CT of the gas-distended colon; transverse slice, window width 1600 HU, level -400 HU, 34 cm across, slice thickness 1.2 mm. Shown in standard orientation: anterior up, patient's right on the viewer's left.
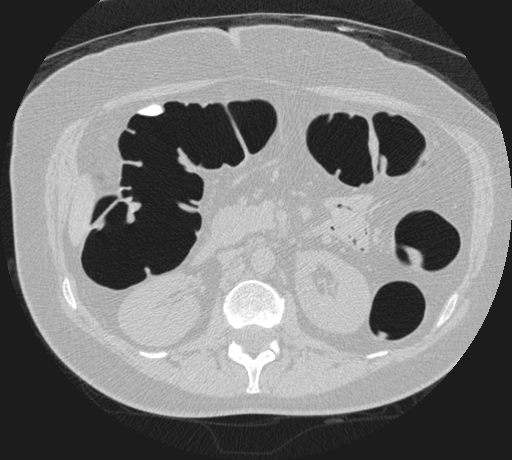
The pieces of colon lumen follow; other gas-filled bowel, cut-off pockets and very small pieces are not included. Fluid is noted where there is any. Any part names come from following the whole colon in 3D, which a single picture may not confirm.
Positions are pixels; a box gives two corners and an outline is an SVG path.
Patient prone: fluid settles along the anterior wall.
The slice lies about 9 cm above the iliac crests. Colon lumen: 7 pieces.
1. Stretch from the transverse colon to the ascending colon, on the patient's right: outline M169 102L222 106L243 158L209 168L178 146L177 162L202 181L201 197L188 199L195 206L176 202L200 216L194 242L171 269L152 273L146 265L140 281L123 288L103 285L83 267L86 240L105 226L119 202L126 205L127 224L142 206L122 193L132 189L121 185L123 165L139 168L143 162L122 156L120 137L124 131L136 133L128 124L139 110L157 105L163 113Z; 4.0 cm wide; a little fluid, tagged bright, near 920 HU, up to 8 mm deep, fluid at x1=138 y1=105 x2=162 y2=116.
2. Ascending colon, on the patient's right: x1=92 y1=197 x2=115 y2=222; 0.6 cm wide.
3. Transverse colon, near the midline: outline M253 100L266 102L272 107L275 113V126L264 145L252 153L228 106L232 102Z; 2.5 cm wide.
4. Transverse colon, on the patient's left: x1=307 y1=113 x2=372 y2=185; 3.2 cm wide.
5. Descending colon near the splenic flexure, on the patient's left: x1=370 y1=282 x2=424 y2=339; 3.3 cm wide.
6. Transverse colon, on the patient's left: x1=373 y1=113 x2=424 y2=175; 2.7 cm wide.
7. Transverse colon near the splenic flexure, on the patient's left: x1=395 y1=211 x2=459 y2=269; 2.6 cm wide.